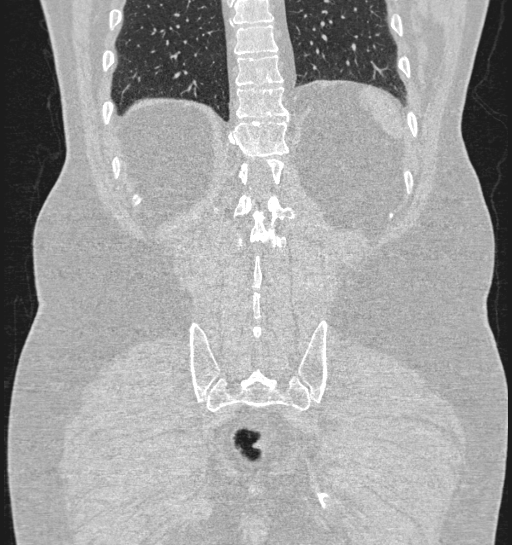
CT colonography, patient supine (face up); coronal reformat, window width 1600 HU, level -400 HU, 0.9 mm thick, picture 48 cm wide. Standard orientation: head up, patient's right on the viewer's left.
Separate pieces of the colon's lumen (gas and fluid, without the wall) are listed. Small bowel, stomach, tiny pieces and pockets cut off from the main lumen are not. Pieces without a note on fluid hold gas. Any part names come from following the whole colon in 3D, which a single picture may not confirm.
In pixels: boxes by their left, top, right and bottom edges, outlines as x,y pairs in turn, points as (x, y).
The open lumen of the colon shows in one place.
1. Rectum, near the midline: outline (242,430,248,432,248,438,251,437,250,432,257,433,257,438,254,442,250,444,250,446,253,449,257,449,258,452,257,456,254,459,249,457,244,451,243,452,244,449,241,447,241,445,239,443,236,443,237,433); 1.1 cm wide.